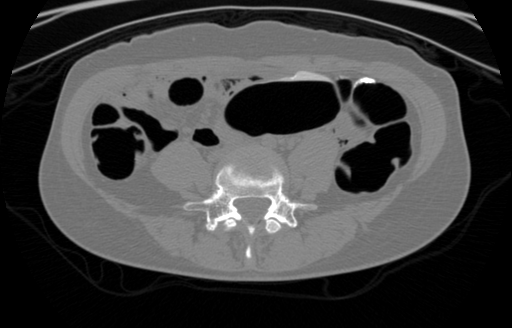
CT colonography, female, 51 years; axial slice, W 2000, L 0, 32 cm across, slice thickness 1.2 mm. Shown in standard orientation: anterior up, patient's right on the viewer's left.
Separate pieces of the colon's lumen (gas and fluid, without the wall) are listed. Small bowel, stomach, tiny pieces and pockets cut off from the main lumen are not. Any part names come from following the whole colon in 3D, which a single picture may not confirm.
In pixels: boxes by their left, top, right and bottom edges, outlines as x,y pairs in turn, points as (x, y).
Patient prone (lying on the front): fluid settles along the front wall.
Level: at the top of the iliac crests. 7 separate pieces of colon lumen.
1. Ascending colon, on the patient's right: (l=92, t=127, r=142, b=178); 2.4 cm wide; filled with gas.
2. Ascending colon, on the patient's right: (l=93, t=104, r=118, b=124); 1.2 cm wide; filled with gas.
3. Transverse colon, on the patient's right: (l=169, t=78, r=202, b=104); 1.6 cm wide; gas only.
4. Sigmoid colon, near the midline: (l=225, t=70, r=338, b=135); 3.5 cm wide; about 10% fluid, tagged bright, near 400 HU, up to 9 mm deep, fluid at (l=274, t=70, r=331, b=83).
5. Descending colon, on the patient's left: outline (402,122,409,128,409,155,406,161,401,164,400,157,392,157,392,171,375,190,343,189,336,180,336,170,341,170,349,180,352,174,351,167,342,159,343,155,365,142,374,144,374,136,378,130); 2.5 cm wide; filled with gas.
6. Transverse colon, on the patient's left: (l=338, t=80, r=350, b=98); 0.7 cm wide; no fluid.
7. Transverse colon, on the patient's left: (l=353, t=76, r=405, b=123); 2.2 cm wide; 10% of it is fluid, contrast-tagged, about 790 HU, fluid at (l=353, t=76, r=378, b=89).
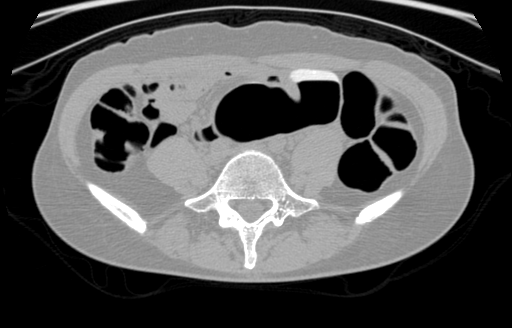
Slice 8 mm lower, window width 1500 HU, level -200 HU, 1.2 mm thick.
Colon lumen: 6 pieces.
1. Ascending colon, on the patient's right: outline (96,105,128,123,142,123,147,128,148,136,144,143,128,139,123,142,123,150,127,154,125,159,117,162,123,166,119,170,104,169,96,162,96,158,107,160,95,150,96,143,102,144,106,134,105,130,92,126,91,115); 1.6 cm wide; filled with gas.
2. Ascending colon, on the patient's right: (l=101, t=89, r=130, b=109); 1.1 cm wide; filled with gas.
3. Sigmoid colon near the rectum, near the midline: (l=216, t=69, r=338, b=141); 3.4 cm wide; about 10% fluid, contrast-tagged, about 450 HU, up to 10 mm deep, fluid at (l=291, t=69, r=338, b=84).
4. Descending colon, on the patient's left: outline (366,140,390,172,376,189,370,191,348,186,338,173,342,155,352,146); 2.5 cm wide; gas only.
5. Sigmoid colon near the descending colon, on the patient's left: (l=341, t=72, r=375, b=137); 2.1 cm wide; no fluid.
6. Sigmoid-descending junction, on the patient's left: outline (380,127,399,129,407,131,410,134,415,143,415,152,405,167,397,169,391,157,373,139,373,136); 1.8 cm wide; gas-filled, no fluid.
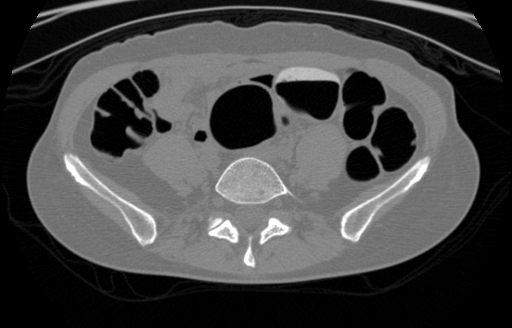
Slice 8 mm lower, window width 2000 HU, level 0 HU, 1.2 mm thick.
Colon lumen: 8 pieces.
1. Ascending colon, on the patient's right: outline (109,89,133,110,139,120,144,118,150,122,151,127,148,135,144,135,128,124,124,132,138,145,126,147,121,155,99,149,93,145,91,139,95,113,97,112,101,117,112,115,98,105,101,96); 2.0 cm wide; filled with gas.
2. Ascending colon near the cecum, on the patient's right: (l=115, t=79, r=142, b=110); 0.8 cm wide; filled with gas.
3. Upper cecum or lowest ascending colon, on the patient's right: (l=133, t=71, r=158, b=96); 1.2 cm wide; filled with gas.
4. Rectosigmoid region, near the midline: (l=210, t=85, r=274, b=148); 3.7 cm wide; no fluid.
5. Sigmoid colon, on the patient's left: (l=276, t=67, r=338, b=118); 2.7 cm wide; 30% of it is fluid, contrast-tagged, about 450 HU, up to 11 mm deep, fluid at (l=276, t=67, r=338, b=84).
6. Sigmoid colon near the descending colon, on the patient's left: (l=343, t=72, r=384, b=138); 2.0 cm wide; filled with gas.
7. Descending colon, on the patient's left: (l=347, t=147, r=378, b=179); 1.8 cm wide; filled with gas.
8. Sigmoid-descending junction, on the patient's left: (l=372, t=108, r=415, b=170); 2.3 cm wide; gas only.